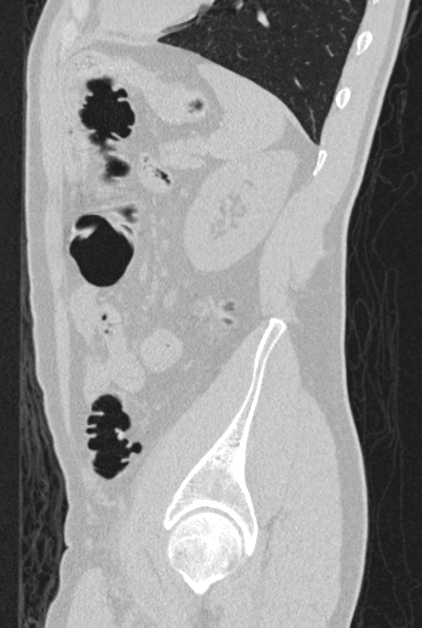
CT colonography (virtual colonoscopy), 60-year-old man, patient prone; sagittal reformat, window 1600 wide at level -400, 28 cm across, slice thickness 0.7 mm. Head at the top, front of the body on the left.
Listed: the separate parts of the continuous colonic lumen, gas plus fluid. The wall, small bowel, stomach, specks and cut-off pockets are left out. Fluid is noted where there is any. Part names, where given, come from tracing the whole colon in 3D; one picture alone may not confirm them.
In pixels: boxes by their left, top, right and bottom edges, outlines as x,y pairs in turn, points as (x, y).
The plane lies 7 cm left of the midline. 4 separate pieces of colon lumen.
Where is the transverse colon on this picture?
Outline (86,215,102,217,114,231,126,239,132,249,122,274,106,286,88,281,70,252,76,237,81,241,96,230,95,224,76,225), 3.2 cm wide; splenic flexure running into the transverse colon, outline (105,79,109,80,110,89,113,92,122,89,125,92,126,96,118,96,116,100,127,102,133,114,133,122,126,126,130,130,125,136,111,130,110,134,116,139,107,136,103,146,93,140,92,135,97,130,87,127,81,114,85,104,88,103,87,97,94,94,88,88,89,81), 2.4 cm wide; (l=107, t=159, r=127, b=175), 0.9 cm wide.
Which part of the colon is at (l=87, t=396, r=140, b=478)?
Sigmoid colon, 1.6 cm wide.